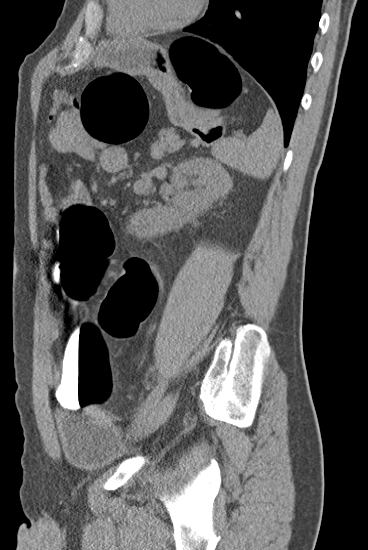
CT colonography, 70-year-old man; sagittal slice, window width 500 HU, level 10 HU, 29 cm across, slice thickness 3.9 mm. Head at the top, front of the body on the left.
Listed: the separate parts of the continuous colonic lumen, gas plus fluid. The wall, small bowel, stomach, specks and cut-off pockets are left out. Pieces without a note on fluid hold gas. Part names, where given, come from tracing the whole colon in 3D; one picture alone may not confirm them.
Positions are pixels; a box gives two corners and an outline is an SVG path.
Position: prone, as the fluid layers on the anterior side.
The plane lies 5 cm left of the midline. 5 separate pieces of colon lumen.
Colon at x1=54 y1=208 x2=113 y2=298: 3.9 cm wide, a little fluid, tagged bright, near 550 HU, up to 6 mm deep, fluid at x1=54 y1=267 x2=61 y2=281. Colon at x1=56 y1=327 x2=110 y2=407: 3.7 cm wide, fluid fills about 40%, contrast-tagged, about 970 HU, up to 20 mm deep, fluid at x1=56 y1=331 x2=80 y2=407. Colon at x1=82 y1=76 x2=147 y2=142: 5.0 cm wide. Colon at x1=100 y1=259 x2=156 y2=335: 3.4 cm wide. Colon at x1=171 y1=39 x2=239 y2=106: 3.6 cm wide.